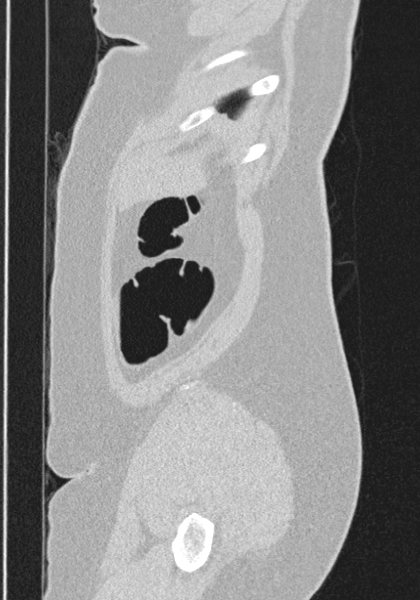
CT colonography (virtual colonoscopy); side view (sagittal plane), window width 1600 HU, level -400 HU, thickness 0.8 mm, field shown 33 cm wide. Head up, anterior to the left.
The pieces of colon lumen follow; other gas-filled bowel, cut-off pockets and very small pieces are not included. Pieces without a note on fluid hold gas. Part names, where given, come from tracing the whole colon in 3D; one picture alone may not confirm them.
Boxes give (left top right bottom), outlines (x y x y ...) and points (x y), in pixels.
Position: prone (face down), as the fluid layers on the anterior side.
The plane lies 13 cm right of the midline. 3 separate pieces of colon lumen.
| Part | Place | Width | Content |
| --- | --- | --- | --- |
| cecum near the ascending colon | outline (172 258 182 260 180 276 184 275 188 261 195 262 201 272 204 267 209 270 213 283 209 299 195 318 186 320 181 334 175 333 171 318 160 313 158 317 167 331 165 347 145 360 129 362 119 352 122 339 112 332 120 326 110 318 110 307 115 303 112 299 130 280 135 288 139 286 137 272) | 3.6 cm | about 5% fluid, not tagged, about 10 HU, up to 9 mm deep, fluid at (110 290 121 339) |
| transverse colon near the hepatic flexure | (138 198 187 256) | 2.5 cm | gas |
| transverse colon running into the hepatic flexure | (187 196 199 213) | 0.7 cm | gas |